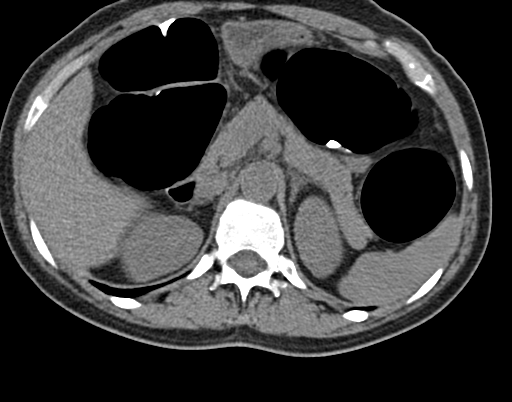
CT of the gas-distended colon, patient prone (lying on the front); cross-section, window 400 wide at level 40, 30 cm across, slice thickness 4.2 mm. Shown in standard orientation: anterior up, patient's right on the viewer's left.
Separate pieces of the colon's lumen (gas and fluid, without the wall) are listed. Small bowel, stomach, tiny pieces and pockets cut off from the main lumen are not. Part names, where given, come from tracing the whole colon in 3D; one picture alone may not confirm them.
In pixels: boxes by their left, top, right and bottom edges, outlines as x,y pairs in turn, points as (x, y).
Height: about 14 cm above the top of the iliac crests. Colon lumen: 4 pieces.
1. Right colic (hepatic) flexure running into the ascending colon, on the patient's right: (l=90, t=85, r=224, b=187); 5.1 cm wide; gas only.
2. Transverse colon running into the right colic (hepatic) flexure, on the patient's right: (l=101, t=19, r=216, b=89); 3.1 cm wide; gas-filled, no fluid.
3. Transverse colon, on the patient's left: (l=278, t=50, r=409, b=151); 5.1 cm wide; gas, with bright residue at its wall.
4. Descending colon, on the patient's left: (l=362, t=150, r=453, b=240); 4.8 cm wide; gas-filled, no fluid.